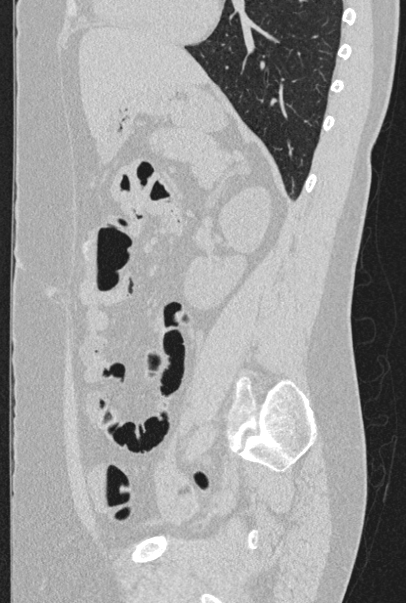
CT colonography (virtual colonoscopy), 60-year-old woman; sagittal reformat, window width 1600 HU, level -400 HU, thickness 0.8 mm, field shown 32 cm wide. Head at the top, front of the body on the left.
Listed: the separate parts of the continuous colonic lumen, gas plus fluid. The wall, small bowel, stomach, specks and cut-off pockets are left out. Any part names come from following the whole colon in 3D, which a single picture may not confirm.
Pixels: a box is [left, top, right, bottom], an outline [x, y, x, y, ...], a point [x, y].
The fluid lies against the anterior wall of the bowel, so the patient is prone (face down).
The plane lies 4 cm left of the midline. 4 separate pieces of colon lumen.
1. Transverse colon: [83, 227, 131, 290]; 3.4 cm wide; 30% of it is fluid, untagged (40 HU), up to 12 mm deep, fluid at [83, 231, 98, 286].
2. Sigmoid colon: [87, 466, 128, 505]; 2.5 cm wide; 55% of it is fluid, untagged (40 HU), up to 17 mm deep, fluid at [87, 467, 108, 504].
3. Sigmoid colon: [116, 508, 128, 518]; 0.6 cm wide; no fluid.
4. Sigmoid colon: [195, 472, 207, 487]; 0.8 cm wide; filled with gas.